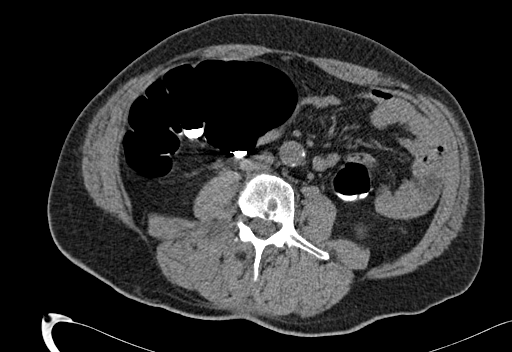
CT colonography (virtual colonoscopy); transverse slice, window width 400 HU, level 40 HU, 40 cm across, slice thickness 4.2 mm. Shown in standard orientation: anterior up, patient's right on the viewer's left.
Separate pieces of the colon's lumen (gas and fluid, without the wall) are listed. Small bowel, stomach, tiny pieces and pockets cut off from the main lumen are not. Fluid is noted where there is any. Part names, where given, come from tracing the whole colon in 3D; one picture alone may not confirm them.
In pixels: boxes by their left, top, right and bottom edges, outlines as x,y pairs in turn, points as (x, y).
Patient supine: fluid settles along the posterior wall.
Height: about 2 cm above the iliac crests. Colon lumen: 2 pieces.
1. Stretch from the ascending colon to the cecum, on the patient's right: outline (207,61,260,63,280,72,295,96,290,113,254,136,251,147,242,145,235,150,209,142,204,119,199,122,202,131,197,136,186,135,180,120,179,131,169,124,166,128,177,139,177,145,172,152,157,154,169,160,169,167,160,174,147,173,129,160,125,146,127,134,136,133,130,122,133,105,141,97,148,101,147,90,157,82,169,97,171,90,164,79,167,73,183,66,194,71); 6.0 cm wide; under 5% fluid, tagged (1900 HU), up to 8 mm deep, fluid at (l=184, t=127, r=202, b=136).
2. Descending colon, on the patient's left: (l=338, t=164, r=368, b=199); 2.3 cm wide; 15% of it is fluid, tagged bright, near 520 HU, up to 6 mm deep, fluid at (l=341, t=192, r=366, b=199).